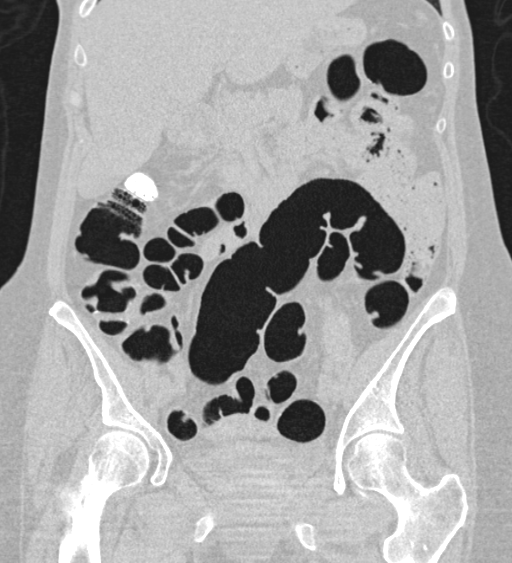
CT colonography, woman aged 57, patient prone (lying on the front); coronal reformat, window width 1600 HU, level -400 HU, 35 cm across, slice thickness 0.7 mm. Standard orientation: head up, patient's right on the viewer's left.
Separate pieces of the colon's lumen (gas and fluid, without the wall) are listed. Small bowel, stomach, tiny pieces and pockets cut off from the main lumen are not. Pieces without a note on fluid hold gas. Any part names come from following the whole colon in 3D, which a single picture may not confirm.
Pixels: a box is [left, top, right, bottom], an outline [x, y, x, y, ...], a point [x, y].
11 separate pieces of colon lumen.
Transverse colon, on the patient's right, at [76, 208, 139, 267]: 2.5 cm wide. Upper cecum or lowest ascending colon, on the patient's right, at outline [106, 271, 119, 272, 125, 276, 125, 278, 122, 279, 110, 279, 108, 283, 111, 289, 122, 295, 125, 289, 132, 289, 134, 291, 134, 295, 126, 300, 123, 310, 110, 311, 98, 309, 99, 298, 97, 295, 94, 294, 85, 297, 82, 295, 82, 292, 86, 287, 94, 286, 98, 282, 101, 274]: 1.4 cm wide. Upper cecum or lowest ascending colon, on the patient's right, at [100, 322, 125, 334]: 0.9 cm wide. Transverse colon running into the right colic (hepatic) flexure, on the patient's right, at outline [137, 173, 149, 177, 153, 182, 157, 194, 152, 200, 138, 201, 142, 203, 140, 206, 143, 208, 140, 208, 139, 210, 136, 210, 135, 208, 127, 214, 132, 218, 132, 213, 135, 214, 133, 219, 136, 219, 138, 216, 140, 218, 139, 220, 135, 219, 133, 221, 122, 213, 121, 211, 124, 209, 119, 202, 121, 199, 115, 197, 117, 194, 115, 193, 115, 190, 124, 189, 128, 177]: 1.9 cm wide, fluid fills about 80%, tagged (890 HU), fluid at [115, 174, 157, 211]. Cecum, on the patient's right, at [123, 326, 171, 360]: 1.7 cm wide. Sigmoid colon, across the midline, at outline [320, 179, 356, 183, 378, 203, 402, 235, 399, 266, 373, 270, 374, 278, 361, 276, 350, 235, 361, 230, 367, 216, 339, 228, 331, 225, 331, 212, 324, 212, 326, 225, 318, 227, 325, 233, 323, 243, 303, 275, 282, 292, 264, 287, 275, 302, 255, 330, 258, 343, 243, 367, 223, 381, 201, 379, 189, 352, 212, 274, 250, 242, 262, 248, 261, 228, 272, 212, 296, 189]: 4.5 cm wide. Sigmoid colon, near the midline, at [265, 303, 304, 361]: 2.3 cm wide. Sigmoid colon, on the patient's left, at [278, 401, 324, 441]: 2.7 cm wide. Transverse colon, on the patient's left, at [328, 56, 358, 98]: 1.9 cm wide. Transverse colon near the left colic (splenic) flexure, on the patient's left, at [364, 40, 425, 94]: 3.0 cm wide. Sigmoid-descending junction, on the patient's left, at [366, 282, 407, 325]: 2.3 cm wide.